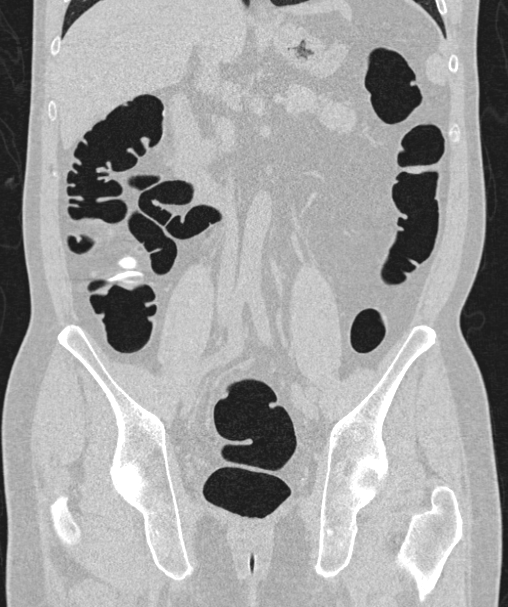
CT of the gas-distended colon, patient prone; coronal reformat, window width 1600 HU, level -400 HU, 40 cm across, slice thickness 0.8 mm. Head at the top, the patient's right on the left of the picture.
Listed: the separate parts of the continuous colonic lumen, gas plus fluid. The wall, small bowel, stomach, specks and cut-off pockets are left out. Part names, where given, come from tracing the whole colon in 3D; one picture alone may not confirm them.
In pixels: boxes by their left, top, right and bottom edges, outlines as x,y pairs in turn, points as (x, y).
The open lumen of the colon shows in 9 places.
| Part | Side | Place | Width | Content |
| --- | --- | --- | --- | --- |
| hepatic flexure running into the ascending colon | on the patient's right | outline (144,95,154,96,162,104,157,142,149,145,151,139,141,136,142,155,128,146,126,152,136,158,131,167,113,170,107,160,106,167,94,169,96,173,107,174,98,175,97,180,113,180,121,187,118,195,100,196,95,202,119,200,125,205,124,216,114,222,93,216,73,218,69,207,80,206,70,200,85,199,69,195,67,190,76,185,67,180,69,172,78,173,73,165,82,164,74,155,78,144,87,145,84,135,118,106,128,106,128,101) | 3.0 cm | filled with gas |
| cecum near the ascending colon | on the patient's right | outline (114,271,140,272,137,282,117,286,128,291,147,286,154,295,153,299,143,303,146,308,155,306,154,313,146,316,151,323,149,336,142,346,132,351,120,351,111,345,103,321,105,313,96,312,90,300,93,295,106,296,113,286,104,285,90,290,90,284,110,278) | 3.4 cm | fluid fills about 10%, tagged (340 HU), fluid at (l=101, t=271, r=141, b=286) |
| ascending colon | on the patient's right | (l=120, t=258, r=135, b=268) | 0.8 cm | filled with fluid, tagged bright, near 720 HU |
| rectum | near the midline | (l=203, t=468, r=289, b=517) | 3.5 cm | gas only |
| rectum near the sigmoid colon | near the midline | (l=214, t=380, r=295, b=470) | 3.8 cm | gas-filled, no fluid |
| junction of the sigmoid and descending colon | on the patient's left | (l=351, t=309, r=384, b=352) | 2.5 cm | no fluid |
| descending colon running into the left colic (splenic) flexure | on the patient's left | (l=365, t=48, r=421, b=123) | 3.4 cm | filled with gas |
| descending colon | on the patient's left | outline (402,172,437,174,433,197,437,206,437,228,428,256,420,262,408,258,414,268,402,271,405,277,401,282,389,283,382,270,398,231,404,230,398,224,399,218,408,218,393,199,393,186) | 3.1 cm | gas only |
| descending colon | on the patient's left | (l=398, t=125, r=443, b=166) | 3.1 cm | no fluid |